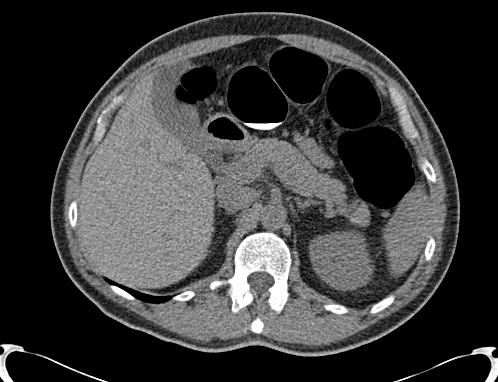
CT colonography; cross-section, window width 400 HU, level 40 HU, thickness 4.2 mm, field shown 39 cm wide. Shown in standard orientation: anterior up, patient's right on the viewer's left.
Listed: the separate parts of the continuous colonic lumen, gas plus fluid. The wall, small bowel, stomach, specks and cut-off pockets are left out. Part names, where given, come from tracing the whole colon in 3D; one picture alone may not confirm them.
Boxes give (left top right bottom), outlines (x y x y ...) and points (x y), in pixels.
Patient supine (lying on the back): fluid settles along the posterior wall.
Height: about 12 cm above the iliac crests. Colon lumen: 5 pieces.
1. Loop of colon, on the patient's right: (184 70 212 96); 1.8 cm wide; no fluid.
2. Loop of colon, near the midline: (230 67 286 128); 3.6 cm wide; about 5% fluid, tagged (970 HU), up to 5 mm deep, fluid at (246 122 279 128).
3. Loop of colon, on the patient's left: (271 48 326 101); 3.5 cm wide; gas-filled, no fluid.
4. Loop of colon, on the patient's left: (328 70 378 125); 3.7 cm wide; gas only.
5. Loop of colon, on the patient's left: (340 128 411 205); 4.4 cm wide; gas only.